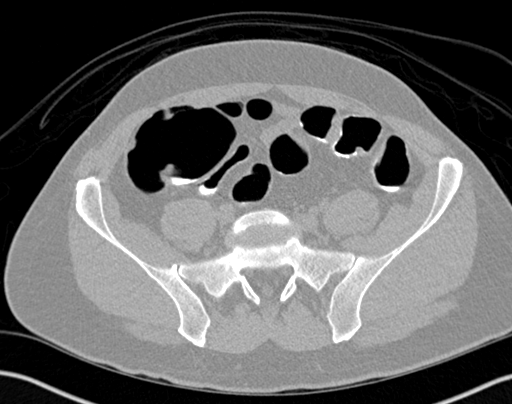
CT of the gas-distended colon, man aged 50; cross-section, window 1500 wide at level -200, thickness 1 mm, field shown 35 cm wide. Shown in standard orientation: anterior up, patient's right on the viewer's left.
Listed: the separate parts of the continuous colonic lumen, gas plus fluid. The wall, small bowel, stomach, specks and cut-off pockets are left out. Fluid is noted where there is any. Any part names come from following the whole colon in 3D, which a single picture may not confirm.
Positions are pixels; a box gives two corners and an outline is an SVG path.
Position: supine (face up), as the fluid layers on the posterior side.
Level: about 4 cm below the iliac crests. Colon lumen: 6 pieces.
Cecum near the ascending colon, on the patient's right, at x1=128 y1=106 x2=235 y2=191: 4.3 cm wide, a little fluid, tagged bright, near 770 HU, up to 6 mm deep, fluid at x1=170 y1=176 x2=198 y2=184. Sigmoid colon, near the midline, at x1=233 y1=164 x2=269 y2=200: 1.7 cm wide. Sigmoid colon, near the midline, at x1=270 y1=135 x2=307 y2=173: 2.1 cm wide. Sigmoid colon, on the patient's left, at x1=301 y1=106 x2=334 y2=137: 1.8 cm wide, gas-filled; some tagged residue lies along the wall. Sigmoid colon near the descending colon, on the patient's left, at x1=335 y1=117 x2=380 y2=153: 1.9 cm wide, gas-filled; some tagged residue lies along the wall. Sigmoid-descending junction, on the patient's left, at x1=375 y1=136 x2=408 y2=191: 2.0 cm wide, 10% of it is fluid, contrast-tagged, about 820 HU, up to 6 mm deep, fluid at x1=380 y1=184 x2=399 y2=191.